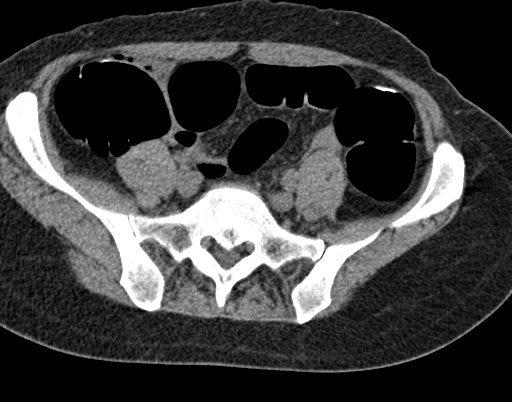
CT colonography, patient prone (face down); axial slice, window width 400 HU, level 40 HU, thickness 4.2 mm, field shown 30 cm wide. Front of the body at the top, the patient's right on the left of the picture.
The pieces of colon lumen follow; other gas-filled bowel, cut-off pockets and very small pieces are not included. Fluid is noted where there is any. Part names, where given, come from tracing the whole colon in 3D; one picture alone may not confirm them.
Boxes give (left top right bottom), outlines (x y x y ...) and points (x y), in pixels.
Level: about 4 cm below the iliac crests. 5 separate pieces of colon lumen.
Cecum, on the patient's right, at (56 63 167 153): 4.4 cm wide. Sigmoid colon, on the patient's right, at (170 63 237 129): 3.7 cm wide. Sigmoid colon, near the midline, at outline (267 120 278 122 283 126 282 140 257 164 246 169 235 168 230 158 238 141 251 127): 1.9 cm wide. Sigmoid colon, on the patient's left, at (247 65 351 106): 2.1 cm wide. Junction of the sigmoid and descending colon, on the patient's left, at (336 89 413 195): 3.3 cm wide, gas-filled; some tagged residue lies along the wall.
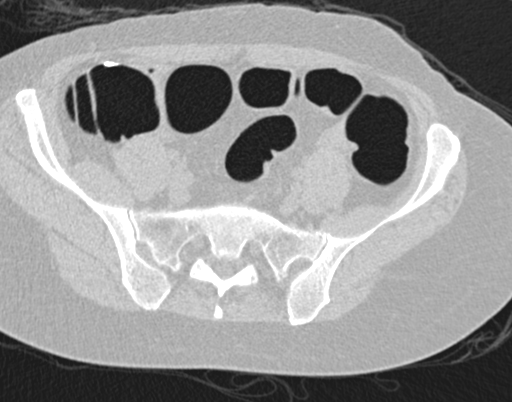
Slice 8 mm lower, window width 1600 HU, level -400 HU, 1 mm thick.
8 separate pieces of colon lumen.
Cecum, on the patient's right, at (66 88 73 118): 0.4 cm wide. Cecum, on the patient's right, at outline (82 76 84 76 86 80 85 84 89 96 90 111 95 129 94 132 84 129 80 124 79 120 77 100 78 92 76 88 76 82): 0.8 cm wide. Cecum, on the patient's right, at (91 65 158 140): 3.4 cm wide, gas-filled; some tagged residue lies along the wall. Sigmoid colon, on the patient's right, at (166 66 231 132): 3.6 cm wide. Sigmoid colon, near the midline, at outline (273 116 286 116 291 120 294 138 280 150 270 148 271 157 263 160 261 173 254 178 241 180 232 177 226 167 227 154 232 145 250 126): 2.1 cm wide. Sigmoid colon, near the midline, at (240 68 289 106): 2.2 cm wide. Sigmoid colon, on the patient's left, at (305 69 361 113): 2.1 cm wide. Junction of the sigmoid and descending colon, on the patient's left, at (346 95 407 183): 3.2 cm wide.
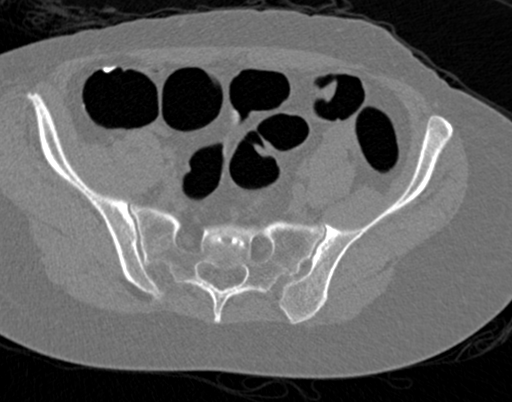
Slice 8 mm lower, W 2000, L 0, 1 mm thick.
8 separate pieces of colon lumen.
Cecum, on the patient's right, at (83 68 157 127): 3.3 cm wide, gas-filled; some tagged residue lies along the wall. Sigmoid colon, on the patient's right, at (163 68 221 130): 3.2 cm wide. Sigmoid colon, on the patient's right, at (184 145 221 197): 1.7 cm wide. Sigmoid colon, near the midline, at (230 70 288 119): 2.3 cm wide. Sigmoid colon, near the midline, at outline (250 132 255 132 262 144 252 142 253 149 262 158 273 159 278 170 273 181 259 187 240 185 233 179 230 172 232 158 240 143): 2.1 cm wide. Sigmoid colon, near the midline, at (258 114 307 149): 2.0 cm wide. Sigmoid colon, on the patient's left, at (315 75 363 119): 1.6 cm wide. Junction of the sigmoid and descending colon, on the patient's left, at (357 108 397 170): 2.1 cm wide.